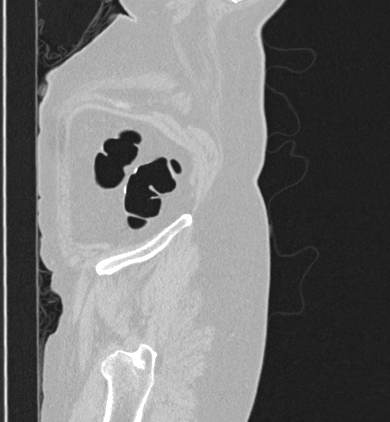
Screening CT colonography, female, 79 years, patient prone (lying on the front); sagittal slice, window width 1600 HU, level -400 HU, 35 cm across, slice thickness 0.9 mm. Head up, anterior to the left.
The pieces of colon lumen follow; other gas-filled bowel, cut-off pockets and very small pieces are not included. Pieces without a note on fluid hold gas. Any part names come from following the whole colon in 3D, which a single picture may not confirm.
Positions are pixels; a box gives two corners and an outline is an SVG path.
The plane lies 12 cm left of the midline. 4 separate pieces of colon lumen.
Transverse colon near the splenic flexure at outline M127 131H132L139 136V141L132 143L137 149L136 154L128 164L122 166L123 176L120 181L112 187H104L96 178L95 160L97 155L101 153L106 157L108 153L104 149V143L110 139H118L120 134Z: 2.5 cm wide. Descending colon near the sigmoid colon at outline M159 158L165 159L166 167L175 183L174 187L171 190L160 192L152 184L147 186L150 191L156 194L149 198L160 200L156 214L142 216L128 211L125 207V198L131 175L135 174L140 166L147 165Z: 2.2 cm wide, gas-filled; some tagged residue lies along the wall. Sigmoid-descending junction at x1=128 y1=216 x2=145 y2=228: 0.9 cm wide. Descending colon at x1=171 y1=159 x2=180 y2=172: 0.5 cm wide.